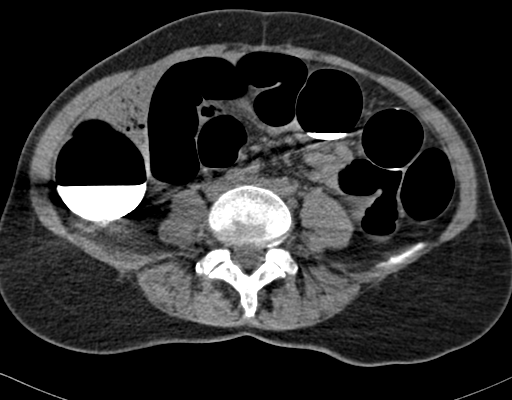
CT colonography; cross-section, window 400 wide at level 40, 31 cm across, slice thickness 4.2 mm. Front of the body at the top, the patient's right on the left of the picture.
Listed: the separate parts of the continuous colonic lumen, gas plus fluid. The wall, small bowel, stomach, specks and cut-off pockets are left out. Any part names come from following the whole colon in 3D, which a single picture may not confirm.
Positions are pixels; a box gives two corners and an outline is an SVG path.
Position: supine, as the fluid layers on the back side.
The slice lies at the top of the iliac crests. 4 separate pieces of colon lumen.
Colon, on the patient's right, at x1=57 y1=135 x2=144 y2=219: 5.0 cm wide, 40% of it is fluid, tagged bright, near 1930 HU, up to 23 mm deep, fluid at x1=59 y1=182 x2=144 y2=219. Colon, on the patient's left, at x1=298 y1=71 x2=360 y2=138: 3.6 cm wide, 5% of it is fluid, tagged (1730 HU), up to 5 mm deep, fluid at x1=308 y1=131 x2=346 y2=138. Colon, on the patient's left, at x1=363 y1=110 x2=421 y2=166: 3.2 cm wide, filled with gas. Colon, on the patient's left, at x1=402 y1=151 x2=452 y2=218: 2.9 cm wide, no fluid.